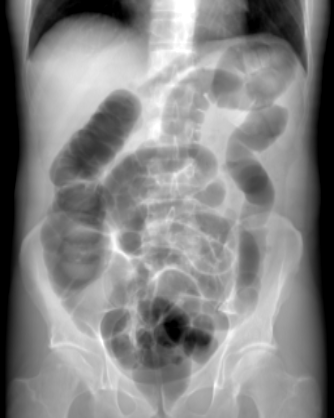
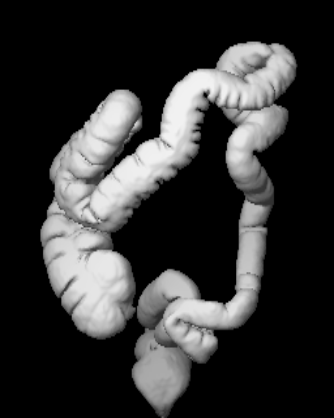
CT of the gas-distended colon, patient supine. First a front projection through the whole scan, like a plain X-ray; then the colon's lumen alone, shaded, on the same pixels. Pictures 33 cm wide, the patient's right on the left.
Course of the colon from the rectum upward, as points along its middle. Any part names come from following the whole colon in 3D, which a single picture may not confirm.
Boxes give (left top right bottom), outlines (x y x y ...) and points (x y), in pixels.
Rectum: (166 407) -> (170 369) -> (162 351) -> (163 335).
Rectosigmoid region: (163 335) -> (160 320) -> (152 301).
Sigmoid colon: (152 301) -> (169 285) -> (189 306) -> (167 332) -> (174 330) -> (202 329) -> (200 338) -> (206 347) -> (176 326) -> (196 311) -> (234 314) -> (247 292).
Sigmoid-descending junction: (247 292) -> (250 258) -> (253 225) -> (257 206).
Descending colon: (257 206) -> (256 185) -> (245 172) -> (249 138) -> (270 123) -> (260 121) -> (232 96) -> (230 71).
Left colic (splenic) flexure: (230 71) -> (262 55) -> (276 77) -> (262 86).
Transverse colon: (262 86) -> (232 92) -> (195 85) -> (180 121) -> (169 154) -> (136 175) -> (115 207) -> (92 213) -> (71 185) -> (91 156) -> (109 127).
Hepatic flexure: (109 127) -> (126 105) -> (111 122).
Ascending colon: (111 122) -> (88 144) -> (68 173) -> (82 207) -> (81 225).
Cecum-ascending junction: (81 225) -> (79 255).
Cecum: (79 255) -> (91 284) -> (98 290).
Centerline length 181 cm. It holds 1,830 mL of gas and 100 mL of fluid. Most fluid lies in the descending colon (30 mL). Widest in the cecum, 5.3 cm. Above the iliac crests, the splenic flexure rises 15 cm and the hepatic flexure 10 cm.